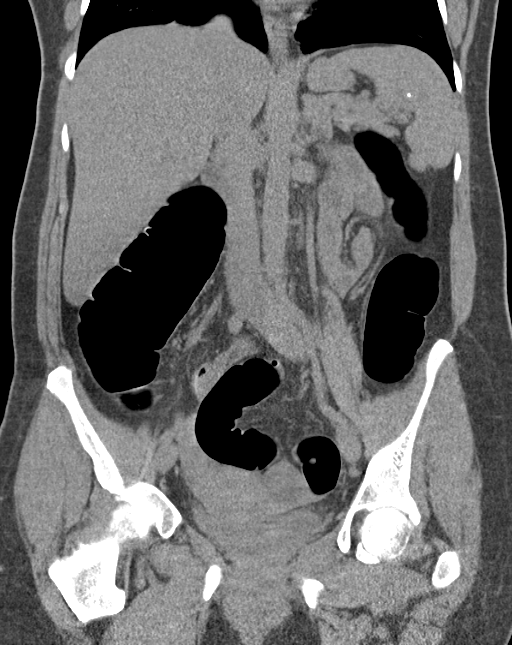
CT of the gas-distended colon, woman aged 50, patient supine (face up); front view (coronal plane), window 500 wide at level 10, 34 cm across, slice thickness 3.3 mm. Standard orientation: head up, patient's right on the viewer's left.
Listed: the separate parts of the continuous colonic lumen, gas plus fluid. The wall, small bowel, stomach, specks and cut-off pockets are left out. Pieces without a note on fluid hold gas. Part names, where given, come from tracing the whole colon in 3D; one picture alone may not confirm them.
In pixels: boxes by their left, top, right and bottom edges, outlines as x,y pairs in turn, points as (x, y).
5 separate pieces of colon lumen.
1. Ascending colon near the right colic (hepatic) flexure, on the patient's right: outline (193,189,208,190,222,203,223,240,217,260,164,343,152,348,156,364,151,379,137,386,142,392,132,397,116,397,98,379,86,356,80,334,82,310,88,301,95,302,95,288,109,271,119,268,133,273,121,263,123,253,140,235,151,236,148,229,154,227,150,223,162,209,171,206,174,196); 5.3 cm wide; under 5% fluid, not tagged, about 0 HU, fluid at (l=113, t=387, r=142, b=397).
2. Sigmoid colon, near the midline: outline (251,360,261,360,269,366,277,381,254,403,241,405,239,415,231,419,232,425,227,430,239,430,241,437,255,431,270,443,269,460,262,466,258,461,250,469,212,457,202,447,196,425,203,402,227,372,235,366,244,368); 2.5 cm wide.
3. Sigmoid colon, on the patient's left: (l=301, t=438, r=338, b=491); 1.7 cm wide.
4. Descending colon near the splenic flexure, on the patient's left: outline (365,136,381,139,397,155,407,182,419,197,421,205,419,231,412,231,412,225,399,218,396,207,400,198,385,188,378,172,369,164,358,146,359,139); 1.8 cm wide.
5. Descending colon near the sigmoid colon, on the patient's left: (l=364, t=256, r=436, b=381); 3.5 cm wide.